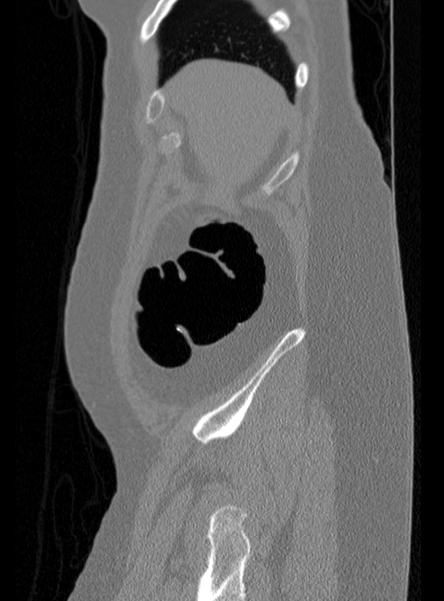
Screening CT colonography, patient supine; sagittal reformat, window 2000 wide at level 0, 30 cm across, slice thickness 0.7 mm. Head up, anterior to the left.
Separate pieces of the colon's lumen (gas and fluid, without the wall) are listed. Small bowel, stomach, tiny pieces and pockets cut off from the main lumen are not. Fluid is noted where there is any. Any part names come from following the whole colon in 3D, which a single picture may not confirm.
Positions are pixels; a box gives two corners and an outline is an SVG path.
The plane lies 11 cm right of the midline. Colon lumen: one piece.
Ascending colon near the cecum at outline M215 223H233L249 232L264 266L261 299L250 316L212 342H194L189 330L175 323L174 328L190 349L189 356L178 365H161L142 347L138 334V313L144 310L139 300L142 279L153 267L162 279V265L172 261L179 280L184 282L187 275L178 259L186 252L214 260L227 277L234 279L235 273L219 258L223 248L210 252L190 245L194 230Z: 4.3 cm wide.